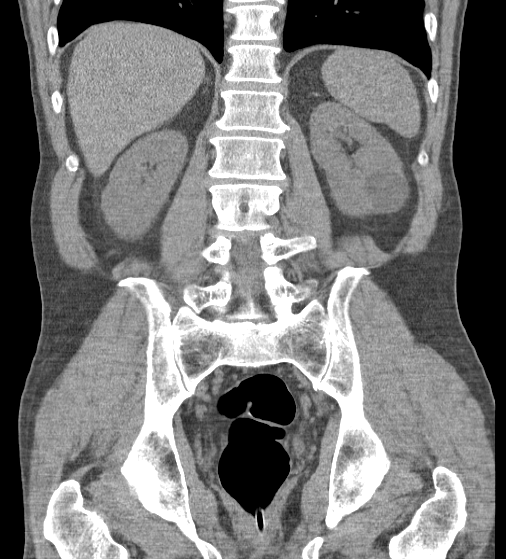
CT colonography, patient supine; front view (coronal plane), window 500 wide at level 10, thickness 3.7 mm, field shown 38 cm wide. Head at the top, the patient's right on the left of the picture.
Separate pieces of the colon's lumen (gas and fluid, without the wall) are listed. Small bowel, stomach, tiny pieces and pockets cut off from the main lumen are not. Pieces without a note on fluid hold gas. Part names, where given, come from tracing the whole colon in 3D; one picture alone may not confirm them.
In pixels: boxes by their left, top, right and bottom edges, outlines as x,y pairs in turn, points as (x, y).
2 separate pieces of colon lumen.
| Part | Side | Place | Width |
| --- | --- | --- | --- |
| rectum | near the midline | (l=219, t=419, r=288, b=513) | 4.7 cm |
| rectosigmoid region | near the midline | outline (262,375,279,379,290,395,294,410,288,422,253,415,252,409,255,405,249,398,245,400,240,410,232,415,228,415,222,407,223,397,229,392,236,390,242,382) | 2.6 cm |